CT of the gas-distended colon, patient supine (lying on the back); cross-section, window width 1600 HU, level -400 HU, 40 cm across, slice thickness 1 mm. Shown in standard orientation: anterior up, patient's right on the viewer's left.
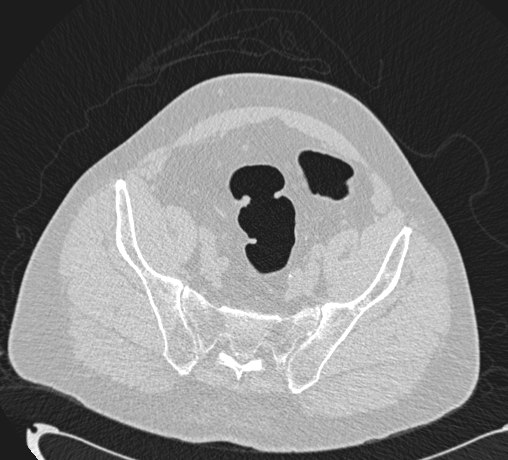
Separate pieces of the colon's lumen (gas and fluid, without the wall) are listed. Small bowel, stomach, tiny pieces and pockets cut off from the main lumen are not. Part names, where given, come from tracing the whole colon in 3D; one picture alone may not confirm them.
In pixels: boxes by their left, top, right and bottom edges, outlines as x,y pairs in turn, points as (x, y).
The slice lies about 7 cm below the top of the iliac crests. Colon lumen: 2 pieces.
| Part | Side | Place | Width | Content |
| --- | --- | --- | --- | --- |
| upper rectum or lowest sigmoid colon | near the midline | (l=230, t=165, r=294, b=272) | 3.5 cm | gas only |
| sigmoid colon | on the patient's left | (l=299, t=151, r=352, b=199) | 3.0 cm | gas-filled, no fluid |